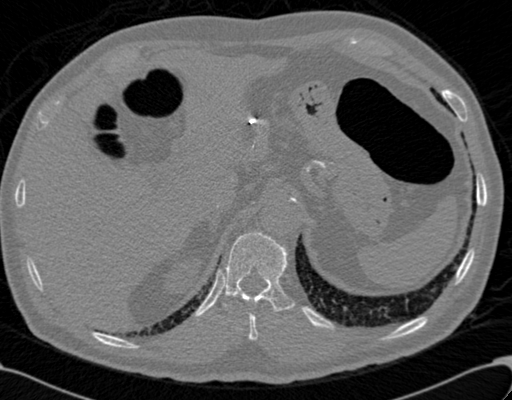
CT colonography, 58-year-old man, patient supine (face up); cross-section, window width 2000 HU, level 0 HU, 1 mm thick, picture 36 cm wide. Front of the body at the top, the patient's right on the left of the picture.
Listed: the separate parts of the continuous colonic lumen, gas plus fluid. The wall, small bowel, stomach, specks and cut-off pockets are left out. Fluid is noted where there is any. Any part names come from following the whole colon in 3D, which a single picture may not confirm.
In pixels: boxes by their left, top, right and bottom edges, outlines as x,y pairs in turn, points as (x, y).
The slice lies about 15 cm above the iliac crests. Colon lumen: 4 pieces.
| Part | Side | Place | Width |
| --- | --- | --- | --- |
| right colic (hepatic) flexure | on the patient's right | (l=96, t=106, r=115, b=128) | 1.3 cm |
| right colic (hepatic) flexure | on the patient's right | outline (103,134,111,134,115,136,116,135,114,141,120,144,119,146,122,150,121,156,118,156,116,153,113,155,108,152,105,152,102,149,103,147,99,144,101,142,98,141,97,136) | 1.0 cm |
| transverse colon near the right colic (hepatic) flexure | on the patient's right | (l=124, t=70, r=181, b=115) | 2.9 cm |
| left colic (splenic) flexure running into the transverse colon | on the patient's left | outline (361,78,385,88,446,140,453,162,442,179,418,183,396,178,341,129,336,113,341,94,346,84) | 4.6 cm |